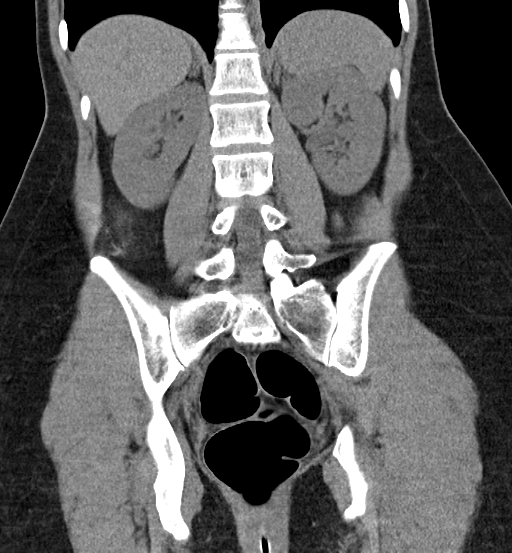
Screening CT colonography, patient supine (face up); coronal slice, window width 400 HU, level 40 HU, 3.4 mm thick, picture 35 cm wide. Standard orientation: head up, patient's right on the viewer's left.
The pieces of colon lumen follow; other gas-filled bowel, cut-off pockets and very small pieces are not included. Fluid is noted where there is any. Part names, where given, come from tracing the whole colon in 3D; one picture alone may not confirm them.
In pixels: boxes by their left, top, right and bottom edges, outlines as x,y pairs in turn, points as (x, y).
Colon lumen: 3 pieces.
1. Rectosigmoid region, near the midline: (l=202, t=353, r=256, b=422); 3.1 cm wide.
2. Rectum, across the midline: (l=205, t=421, r=307, b=499); 4.3 cm wide.
3. Sigmoid colon, near the midline: outline (267,353,287,356,309,374,318,398,316,414,308,416,300,412,293,406,290,392,278,395,265,388,259,378,257,362,260,356); 2.6 cm wide.